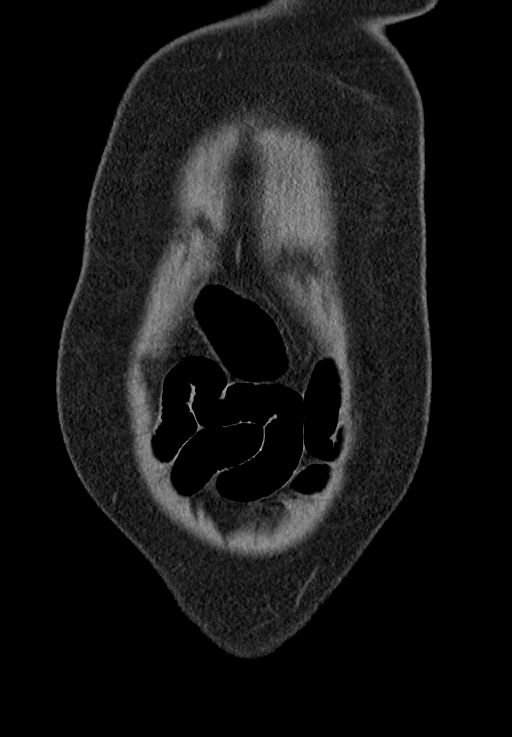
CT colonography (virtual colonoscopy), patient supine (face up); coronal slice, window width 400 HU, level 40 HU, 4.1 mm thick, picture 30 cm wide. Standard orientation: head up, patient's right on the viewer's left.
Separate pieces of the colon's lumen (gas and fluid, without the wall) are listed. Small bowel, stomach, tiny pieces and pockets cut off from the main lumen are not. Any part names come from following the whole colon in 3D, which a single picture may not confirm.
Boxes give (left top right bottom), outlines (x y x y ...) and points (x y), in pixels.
One piece of colon lumen.
1. Transverse colon, near the midline: (200 291 282 377); 3.5 cm wide; no fluid.